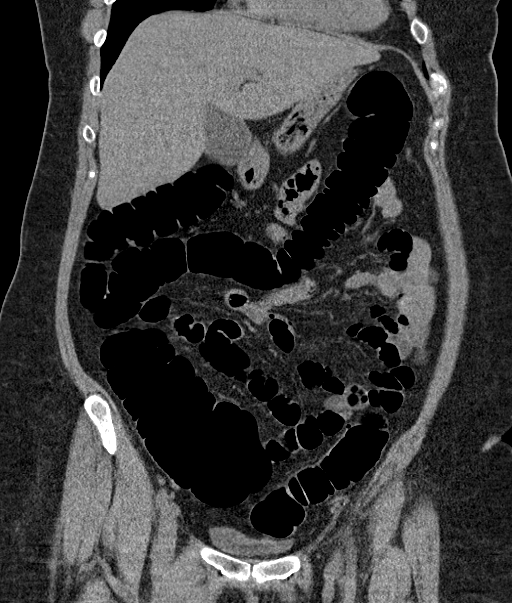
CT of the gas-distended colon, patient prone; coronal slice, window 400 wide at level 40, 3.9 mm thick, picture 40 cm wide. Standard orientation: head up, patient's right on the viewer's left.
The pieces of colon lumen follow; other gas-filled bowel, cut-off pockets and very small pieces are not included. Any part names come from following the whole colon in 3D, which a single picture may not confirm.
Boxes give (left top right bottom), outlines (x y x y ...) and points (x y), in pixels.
The open lumen of the colon shows in 10 places.
| Part | Side | Place | Width | Content |
| --- | --- | --- | --- | --- |
| transverse colon | on the patient's right | outline (167 241 181 244 185 269 168 281 163 277 152 293 142 300 138 298 138 308 133 314 114 325 101 325 98 317 102 313 82 300 84 269 104 271 101 299 105 301 112 293 112 274 119 274 114 267 119 256 132 250 151 252 154 246) | 3.2 cm | gas-filled, no fluid |
| transverse colon | on the patient's right | outline (212 168 224 174 226 183 211 180 221 198 208 213 196 215 189 223 180 220 169 231 154 230 140 243 125 239 124 247 114 248 98 263 91 261 88 232 104 212 113 215 125 206 136 211 138 200 158 197 160 189 173 188 184 177) | 3.1 cm | almost all gas |
| stretch from the ascending colon to the cecum | on the patient's right | outline (142 332 162 337 157 350 170 345 167 365 176 357 188 362 188 381 200 379 206 389 201 394 214 399 212 414 219 403 229 403 253 419 269 472 253 487 253 452 247 493 237 503 208 503 165 470 138 428 141 416 133 418 124 403 128 396 120 397 110 383 109 372 122 362 106 366 104 343) | 6.0 cm | gas only |
| transverse colon | near the midline | outline (216 233 234 236 241 242 242 249 246 244 251 244 266 251 275 263 274 270 278 273 280 283 261 288 239 280 233 273 227 275 192 270 189 266 189 242) | 3.1 cm | gas-filled, no fluid |
| sigmoid colon | near the midline | outline (277 491 283 492 303 512 300 521 297 523 293 522 289 532 284 535 275 535 260 529 252 521 253 510 261 503 270 506 272 503 271 496) | 2.4 cm | no fluid |
| transverse colon | on the patient's left | outline (282 251 297 267 297 272 295 275 289 278 288 280 284 276 284 271 277 257 278 253) | 1.1 cm | gas-filled, no fluid |
| left colic (splenic) flexure running into the transverse colon | on the patient's left | outline (372 73 391 76 410 103 402 144 396 153 386 150 394 160 381 167 386 175 371 185 375 191 367 205 357 201 361 211 349 211 354 220 342 220 341 231 332 226 334 237 325 237 320 253 301 266 285 244 295 241 294 232 310 230 301 222 307 209 327 195 332 173 343 171 338 160 347 153 345 141 359 141 350 136 352 126 378 116 377 111 358 115 348 102 357 102 356 85) | 3.1 cm | no fluid |
| sigmoid colon | near the midline | (290 480 305 503) | 0.6 cm | gas only |
| sigmoid colon | on the patient's left | outline (316 468 322 473 331 486 332 491 327 491 326 496 318 501 311 501 299 475 306 470 314 470) | 1.8 cm | gas only |
| sigmoid colon | on the patient's left | outline (355 427 386 433 386 439 372 465 357 479 347 477 346 483 337 487 323 465 331 458 332 450 343 439 346 440 348 431) | 3.0 cm | gas-filled, no fluid |